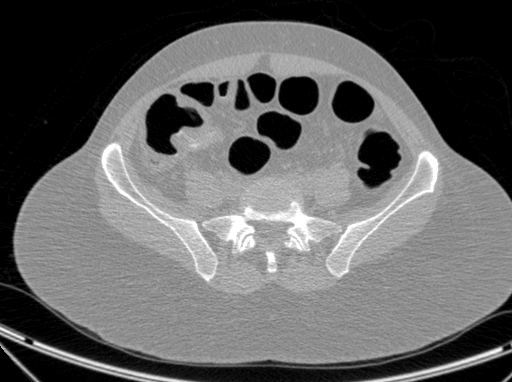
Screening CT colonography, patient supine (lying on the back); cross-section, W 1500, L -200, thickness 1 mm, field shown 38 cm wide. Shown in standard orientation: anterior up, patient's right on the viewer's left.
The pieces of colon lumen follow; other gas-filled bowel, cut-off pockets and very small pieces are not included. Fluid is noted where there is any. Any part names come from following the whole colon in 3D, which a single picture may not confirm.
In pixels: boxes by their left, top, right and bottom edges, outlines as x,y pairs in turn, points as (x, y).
Height: about 3 cm below the iliac crests. 6 separate pieces of colon lumen.
| Part | Side | Place | Width |
| --- | --- | --- | --- |
| cecum | on the patient's right | outline (164,95,172,96,175,105,187,111,193,120,196,117,191,112,197,114,201,120,201,123,193,126,181,125,169,135,168,141,175,150,171,153,156,150,147,140,148,112,152,105) | 2.5 cm |
| sigmoid colon | near the midline | (l=229, t=137, r=269, b=173) | 2.4 cm |
| sigmoid colon | near the midline | (l=258, t=112, r=300, b=148) | 2.0 cm |
| sigmoid colon | on the patient's left | (l=279, t=77, r=317, b=113) | 2.6 cm |
| sigmoid colon | on the patient's left | (l=333, t=82, r=373, b=121) | 2.6 cm |
| junction of the sigmoid and descending colon | on the patient's left | (l=358, t=132, r=399, b=185) | 2.6 cm |